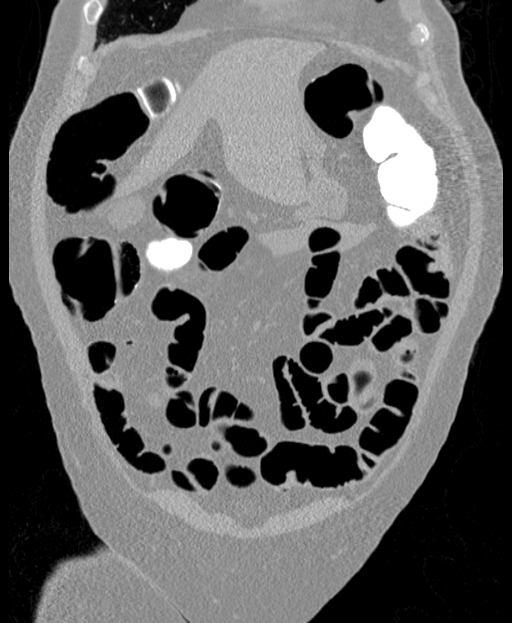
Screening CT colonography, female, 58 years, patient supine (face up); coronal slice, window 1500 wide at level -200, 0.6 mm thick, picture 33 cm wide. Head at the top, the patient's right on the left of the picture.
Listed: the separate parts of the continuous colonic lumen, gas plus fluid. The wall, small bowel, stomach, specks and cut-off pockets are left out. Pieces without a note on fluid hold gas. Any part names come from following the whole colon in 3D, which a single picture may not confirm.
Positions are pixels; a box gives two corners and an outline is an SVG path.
9 separate pieces of colon lumen.
1. Colon, on the patient's right: outline M124 93L135 97L148 124L118 157L94 160L105 168L100 173L93 170L90 175L100 181L110 175L114 183L110 194L89 207L68 211L65 204L57 203L48 193L47 168L56 134L70 117Z; 3.4 cm wide.
2. Colon, on the patient's right: x1=53 y1=238 x2=115 y2=320; 3.1 cm wide.
3. Colon, on the patient's right: x1=121 y1=244 x2=139 y2=294; 1.1 cm wide.
4. Colon, on the patient's right: outline M161 79L176 80L179 85V92L171 102L169 108L162 114H150L143 105L140 97L130 90L142 88L152 81Z; 2.0 cm wide; both gas and fluid.
5. Colon, on the patient's right: x1=153 y1=175 x2=217 y2=237; 3.2 cm wide.
6. Colon, on the patient's left: x1=261 y1=442 x2=361 y2=486; 2.2 cm wide.
7. Colon, on the patient's left: x1=305 y1=64 x2=371 y2=137; 2.9 cm wide.
8. Colon, on the patient's left: outline M394 380L412 384L416 387L417 393L408 421L400 436L391 446L376 454L361 447L360 437L365 428L375 433L380 431L370 422L382 408L397 417L405 415L398 407L386 404L384 401L386 387Z; 1.7 cm wide.
9. Colon, on the patient's left: outline M380 106L391 107L413 128L430 148L434 162L437 181L434 204L402 227L394 225L388 215L387 200L396 201V197L381 190L379 170L384 160L376 162L365 146V127Z; 3.4 cm wide; fluid-filled, almost no gas, contrast-tagged, about 1280 HU.